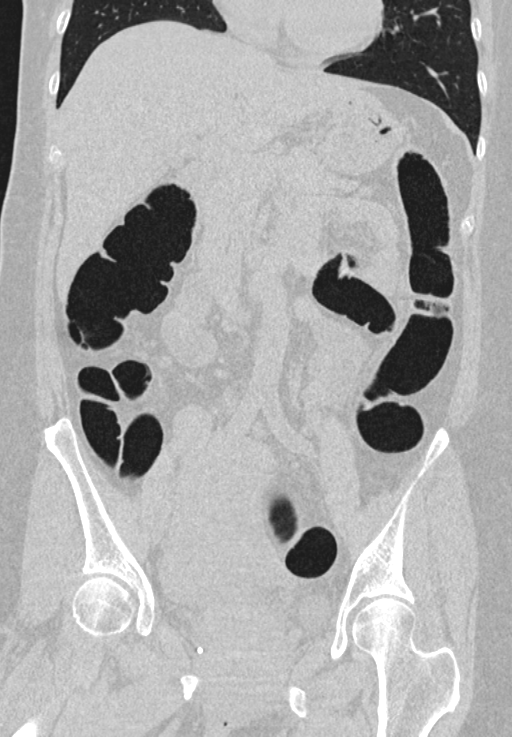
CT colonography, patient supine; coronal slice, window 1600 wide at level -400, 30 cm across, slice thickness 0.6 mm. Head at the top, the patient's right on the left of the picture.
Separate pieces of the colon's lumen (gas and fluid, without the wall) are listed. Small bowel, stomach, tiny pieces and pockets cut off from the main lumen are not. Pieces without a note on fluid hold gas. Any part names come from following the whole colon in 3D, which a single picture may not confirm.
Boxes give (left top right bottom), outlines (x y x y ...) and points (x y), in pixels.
Colon lumen: 6 pieces.
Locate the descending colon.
On the patient's left, outline (412 315 446 318 450 322 450 343 441 366 423 387 414 392 399 393 388 388 385 395 367 398 365 393 375 383 381 364), 3.0 cm wide; on the patient's left, (398 153 452 314), 2.4 cm wide, almost all gas.
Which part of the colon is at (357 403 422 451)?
Junction of the sigmoid and descending colon, 2.8 cm wide.
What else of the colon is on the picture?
Ascending colon near the cecum, on the patient's right, outline (172 184 189 195 195 212 184 256 180 261 168 262 172 270 169 280 158 281 167 289 164 298 147 313 134 307 124 317 115 314 112 318 122 329 117 339 106 346 92 347 81 337 77 343 70 333 67 306 78 270 96 252 101 258 116 262 103 246 107 237 125 224 126 214 134 207 143 205 150 210 152 207 146 201 156 188), 3.5 cm wide, almost all gas.
Sigmoid colon, near the midline, (272 504 293 538), 1.0 cm wide.
Sigmoid colon, on the patient's left, (286 527 336 576), 2.3 cm wide.